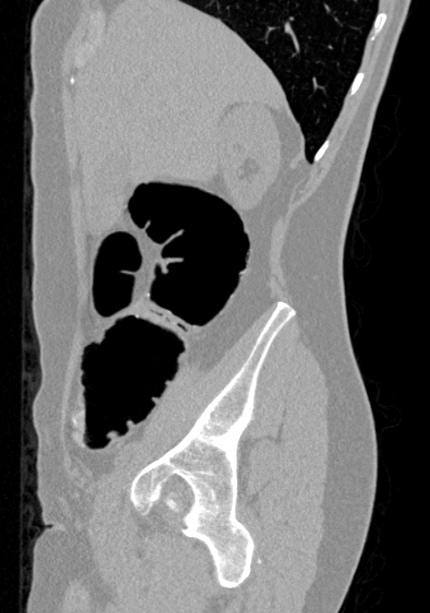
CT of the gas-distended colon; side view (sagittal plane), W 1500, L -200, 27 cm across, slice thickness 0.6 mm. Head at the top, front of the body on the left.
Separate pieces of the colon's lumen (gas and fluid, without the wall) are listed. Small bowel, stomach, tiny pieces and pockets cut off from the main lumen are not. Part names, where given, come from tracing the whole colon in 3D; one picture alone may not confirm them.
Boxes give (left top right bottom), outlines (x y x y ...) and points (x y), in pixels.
The fluid lies against the anterior wall of the bowel, so the patient is prone.
The plane lies 8 cm right of the midline. Colon lumen: 3 pieces.
1. Cecum near the ascending colon: outline (128 316 169 331 181 341 183 350 176 356 176 371 164 380 159 396 150 397 154 405 143 419 126 420 123 434 109 430 103 446 81 446 73 438 75 427 71 418 87 401 82 381 84 351 88 345 99 345 106 338 106 331); 4.7 cm wide; 5% of it is fluid, near 120 HU, up to 11 mm deep, fluid at (71 404 88 446).
2. Transverse colon: (93 233 140 315); 2.4 cm wide; no fluid.
3. Hepatic flexure running into the ascending colon: outline (143 183 197 188 227 203 241 221 248 241 244 267 237 273 236 286 224 304 201 325 189 323 151 299 156 267 167 274 168 264 184 261 180 256 162 256 165 246 182 235 184 229 159 243 147 233 150 219 143 227 135 223 129 201); 4.1 cm wide; gas-filled, no fluid.